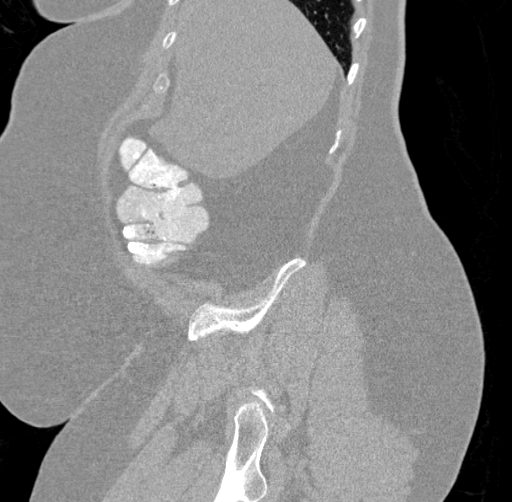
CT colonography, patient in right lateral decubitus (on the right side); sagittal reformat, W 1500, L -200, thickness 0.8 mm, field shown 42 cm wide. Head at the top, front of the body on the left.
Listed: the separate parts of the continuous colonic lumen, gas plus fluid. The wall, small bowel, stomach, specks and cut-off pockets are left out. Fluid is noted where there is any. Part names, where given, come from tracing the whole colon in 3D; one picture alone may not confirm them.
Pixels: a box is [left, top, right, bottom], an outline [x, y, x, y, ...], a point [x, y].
The plane lies 10 cm right of the midline. 2 separate pieces of colon lumen.
Cecum near the ascending colon at outline [149, 149, 165, 165, 176, 165, 185, 171, 186, 179, 176, 185, 184, 188, 192, 183, 201, 198, 184, 206, 204, 209, 209, 219, 189, 243, 171, 242, 185, 249, 164, 251, 166, 256, 153, 264, 134, 260, 135, 253, 127, 246, 132, 241, 123, 234, 124, 226, 150, 226, 153, 221, 140, 216, 124, 222, 117, 216, 117, 202, 130, 187, 154, 193, 171, 188, 155, 186, 154, 182, 149, 185, 153, 187, 142, 186, 130, 179, 129, 172]: 3.1 cm wide, filled with fluid, tagged bright, near 380 HU. Right colic (hepatic) flexure at outline [128, 138, 142, 141, 145, 144, 145, 148, 141, 151, 138, 158, 130, 165, 129, 168, 126, 169, 122, 163, 120, 148, 123, 141]: 1.7 cm wide, fluid-filled, almost no gas, contrast-tagged, about 420 HU.